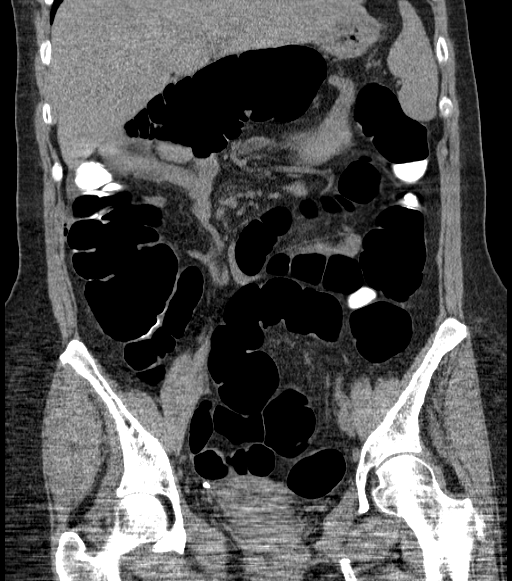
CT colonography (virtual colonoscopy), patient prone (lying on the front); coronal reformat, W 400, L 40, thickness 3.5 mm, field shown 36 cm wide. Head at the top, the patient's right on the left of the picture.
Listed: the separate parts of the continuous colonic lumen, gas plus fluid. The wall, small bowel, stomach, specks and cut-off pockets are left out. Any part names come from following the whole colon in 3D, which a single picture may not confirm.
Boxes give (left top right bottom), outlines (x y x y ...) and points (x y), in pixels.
Colon lumen: 15 pieces.
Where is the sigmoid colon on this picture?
Across the midline, outline (279 279 294 282 301 291 307 289 333 298 339 308 339 326 333 336 325 338 313 330 291 329 284 316 265 326 263 319 258 318 261 339 257 346 244 348 243 353 262 352 271 360 277 380 259 409 244 412 227 403 220 392 225 381 217 381 210 370 214 335 219 327 228 325 228 307 241 291 255 285 260 292 268 282), 3.5 cm wide, gas only; near the midline, (265 392 313 454), 2.9 cm wide, gas-filled, no fluid; on the patient's left, outline (325 450 334 451 341 457 344 464 341 477 321 495 311 497 301 495 288 482 291 472 294 468 298 470 314 456), 2.4 cm wide, gas-filled, no fluid.
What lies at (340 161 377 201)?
Transverse colon, 2.4 cm wide, gas only.
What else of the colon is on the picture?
Stretch from the ascending colon to the cecum, on the patient's right, outline (86 191 118 193 128 206 149 207 156 221 139 224 154 231 155 238 136 241 133 247 144 256 150 249 165 246 175 259 173 281 161 311 139 336 120 339 106 331 86 295 89 283 108 283 114 276 107 273 96 279 87 278 75 266 76 255 94 255 99 247 71 246 68 238 72 226 90 221 105 226 114 223 113 217 104 217 118 209 108 208 94 217 75 218 76 202), 4.2 cm wide, gas-filled; some tagged residue lies along the wall.
Ascending colon near the hepatic flexure, on the patient's right, outline (91 165 96 167 98 171 103 171 105 173 107 176 108 183 117 183 120 185 120 187 117 189 103 190 99 187 87 188 84 185 79 184 77 182 77 177 83 167), 1.5 cm wide, fluid-filled, almost no gas, tagged (1480 HU).
Transverse colon, across the midline, outline (287 47 315 51 325 68 322 80 298 115 283 118 274 113 257 120 253 117 255 110 244 107 244 120 234 118 241 124 234 125 239 132 234 137 220 132 225 145 204 155 196 154 190 143 169 137 165 124 153 120 149 103 159 96 166 107 165 90 169 85 176 92 178 83 187 77 192 81 201 70 219 60 235 57 238 64 244 53), 4.6 cm wide, gas-filled, no fluid.
Transverse colon, near the midline, outline (275 210 282 210 287 215 288 221 285 229 279 233 273 233 274 239 264 254 258 270 253 273 246 272 238 263 236 254 241 235 254 222 266 227 267 224 263 217), 2.1 cm wide, gas only.
Transverse colon, near the midline, (269 257 287 272), 1.1 cm wide, gas only.
Transverse colon, on the patient's left, (292 256 323 281), 1.6 cm wide, no fluid.
Transverse colon, on the patient's left, (324 257 360 290), 2.1 cm wide, no fluid.
Sigmoid-descending junction, on the patient's left, (352 302 410 361), 3.5 cm wide, gas, with bright residue at its wall.
Transverse colon near the splenic flexure, on the patient's left, outline (370 88 388 90 400 112 423 127 426 148 424 157 392 160 377 146 377 135 364 132 364 125 357 117 358 99), 3.0 cm wide, filled with gas.
Transverse colon, on the patient's left, (361 207 424 299), 3.8 cm wide, gas, with bright residue at its wall.
Transverse colon, on the patient's left, (395 161 425 181), 1.2 cm wide, fluid-filled, almost no gas, tagged bright, near 1190 HU.